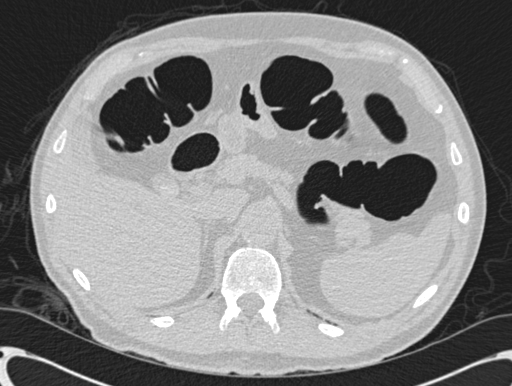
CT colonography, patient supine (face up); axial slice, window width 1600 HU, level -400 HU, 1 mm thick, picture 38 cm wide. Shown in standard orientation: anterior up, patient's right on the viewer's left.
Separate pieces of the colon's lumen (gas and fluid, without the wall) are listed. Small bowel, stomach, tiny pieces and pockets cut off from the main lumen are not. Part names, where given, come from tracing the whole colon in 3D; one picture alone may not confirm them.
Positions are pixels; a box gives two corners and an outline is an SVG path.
The slice lies about 16 cm above the top of the iliac crests. Colon lumen: 4 pieces.
1. Colonic loop, on the patient's right: outline M187 56L202 60L209 70L208 102L197 110L188 102L186 106L192 116L179 126L164 111L162 122L169 128L161 141L155 142L148 134V143L143 141L141 149H125L123 138L114 130L106 131L101 124L104 104L138 77L143 78L157 98L149 79L158 90L154 70L171 59Z; 3.8 cm wide; filled with gas.
2. Colonic loop, on the patient's left: x1=261 y1=56 x2=345 y2=138; 3.9 cm wide; gas-filled, no fluid.
3. Colonic loop, on the patient's left: x1=298 y1=154 x2=435 y2=222; 4.0 cm wide; filled with gas.
4. Colonic loop, on the patient's left: outline M374 94L386 98L393 106L395 113L402 119L405 127V136L402 140L395 142L386 137L368 113L366 99Z; 1.8 cm wide; gas-filled, no fluid.